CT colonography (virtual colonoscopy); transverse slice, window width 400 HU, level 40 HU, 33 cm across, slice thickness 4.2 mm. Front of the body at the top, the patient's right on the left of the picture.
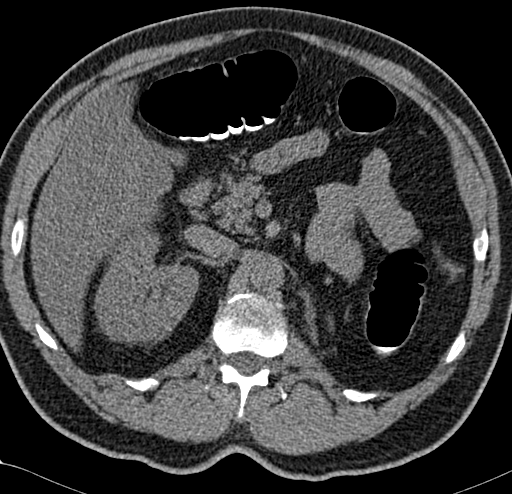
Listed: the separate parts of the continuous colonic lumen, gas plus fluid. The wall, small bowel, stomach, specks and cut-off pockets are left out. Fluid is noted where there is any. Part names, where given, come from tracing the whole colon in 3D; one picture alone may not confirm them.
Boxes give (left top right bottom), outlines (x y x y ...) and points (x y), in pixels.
The fluid lies against the posterior wall of the bowel, so the patient is supine (lying on the back).
The slice lies about 11 cm above the iliac crests. Colon lumen: 3 pieces.
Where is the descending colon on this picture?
On the patient's left, (368 253 425 350), 2.9 cm wide, under 5% fluid, tagged (270 HU), up to 4 mm deep, fluid at (377 344 395 350).
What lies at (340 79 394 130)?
Transverse colon, 3.1 cm wide.
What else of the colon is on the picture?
Transverse colon running into the hepatic flexure, near the midline, (142 52 295 140), 4.3 cm wide, about 5% fluid, tagged (460 HU), fluid at (178 115 274 140).